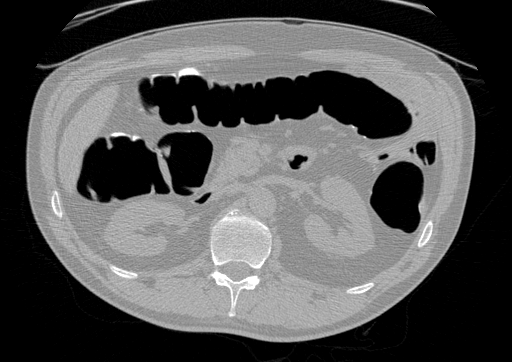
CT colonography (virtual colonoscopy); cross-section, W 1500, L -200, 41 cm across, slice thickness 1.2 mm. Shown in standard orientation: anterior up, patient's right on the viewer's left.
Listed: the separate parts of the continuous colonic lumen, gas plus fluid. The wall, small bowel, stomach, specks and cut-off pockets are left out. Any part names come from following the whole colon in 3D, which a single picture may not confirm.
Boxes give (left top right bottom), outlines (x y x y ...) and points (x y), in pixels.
The fluid lies against the anterior wall of the bowel, so the patient is prone (face down).
The slice lies about 12 cm above the top of the iliac crests. Colon lumen: 4 pieces.
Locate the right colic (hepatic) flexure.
On the patient's right, (158 133 211 194), 3.2 cm wide, gas only.
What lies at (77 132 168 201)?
Ascending colon near the right colic (hepatic) flexure, 4.3 cm wide, a little fluid, tagged bright, near 460 HU, fluid at (112 132 139 141).
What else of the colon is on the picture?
Transverse colon, across the midline, outline (186 68 197 70 209 90 215 84 232 92 237 84 251 84 254 89 257 83 263 88 267 80 276 78 294 81 314 72 343 73 366 79 400 101 410 116 410 124 399 134 368 137 359 133 356 125 343 123 324 111 321 104 302 118 280 118 275 113 272 120 254 124 241 116 235 126 225 126 221 120 215 125 205 124 193 104 190 122 167 123 157 104 144 101 140 85 145 79 151 88 154 74 167 77), 3.8 cm wide, under 5% fluid, tagged (660 HU), up to 8 mm deep, fluid at (168 68 200 77).
Descending colon, on the patient's left, (371 162 422 232), 3.8 cm wide, gas only.